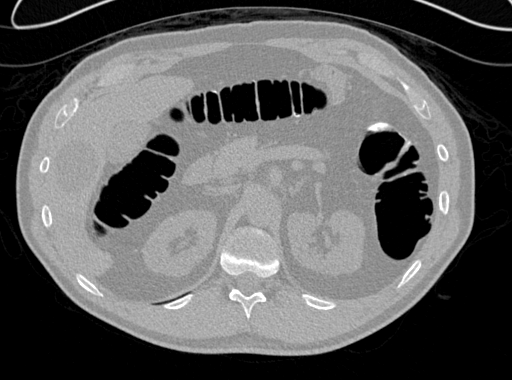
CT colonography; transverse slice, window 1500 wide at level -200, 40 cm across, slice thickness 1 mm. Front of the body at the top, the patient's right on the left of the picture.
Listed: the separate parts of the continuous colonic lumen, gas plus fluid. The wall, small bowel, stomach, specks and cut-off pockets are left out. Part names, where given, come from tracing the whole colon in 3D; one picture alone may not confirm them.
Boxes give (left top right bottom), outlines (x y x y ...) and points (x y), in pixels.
Patient prone: fluid settles along the anterior wall.
Height: about 17 cm above the top of the iliac crests. 12 separate pieces of colon lumen.
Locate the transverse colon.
Transverse colon running into the right colic (hepatic) flexure, on the patient's right, outline (142 151 165 157 174 164 173 172 169 176 159 175 167 181 163 191 155 190 153 198 146 193 143 195 150 204 141 215 132 218 121 213 127 223 111 226 95 213 103 188), 3.0 cm wide, no fluid; on the patient's right, outline (159 135 167 136 176 143 178 150 175 155 167 154 147 146 147 144 151 140), 1.3 cm wide, no fluid; on the patient's right, (171 109 181 120), 0.7 cm wide, no fluid; on the patient's right, (191 94 204 121), 0.9 cm wide, gas only; on the patient's right, (207 92 220 123), 0.9 cm wide, filled with gas; near the midline, (220 83 257 121), 2.1 cm wide, gas-filled, no fluid; near the midline, (258 80 291 119), 2.3 cm wide, no fluid; on the patient's left, (291 82 300 112), 0.6 cm wide, filled with gas; on the patient's left, (302 83 325 112), 1.4 cm wide, filled with gas.
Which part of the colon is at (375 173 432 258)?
Descending colon running into the splenic flexure, 3.7 cm wide, filled with gas.
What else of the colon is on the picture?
Splenic flexure, on the patient's left, outline (377 123 387 124 390 131 397 133 403 139 403 142 392 160 387 161 377 171 370 174 365 171 359 152 365 138 375 133 374 130 368 128), 2.5 cm wide, fluid fills about 10%, contrast-tagged, about 550 HU, up to 9 mm deep, fluid at (368 123 390 133).
Splenic flexure, on the patient's left, outline (411 146 413 146 418 155 417 159 411 161 411 163 414 166 408 167 385 178 385 173 387 171 394 169 398 165 400 159 409 150), 0.9 cm wide, filled with gas.
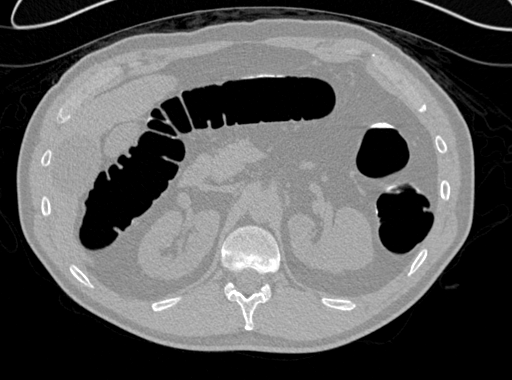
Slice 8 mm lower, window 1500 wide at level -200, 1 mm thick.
6 separate pieces of colon lumen.
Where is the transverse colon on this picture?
Transverse colon running into the right colic (hepatic) flexure, on the patient's right, outline (146 132 182 143 182 159 160 156 177 166 175 174 123 230 112 227 117 234 111 242 98 248 86 247 80 238 80 228 89 192 101 172 109 181 112 165 123 168 119 157 130 158 129 150 138 145), 3.6 cm wide, gas only; on the patient's right, outline (154 109 159 110 164 118 159 120 162 123 170 126 175 135 148 126 148 123 150 121 156 119 154 116 151 115), 0.8 cm wide, no fluid; on the patient's right, outline (175 97 179 100 186 115 190 126 189 131 180 131 161 106 161 104 165 101), 1.4 cm wide, no fluid; across the midline, (182 74 334 128), 3.6 cm wide, a little fluid, up to 4 mm deep, fluid at (244 75 257 79); splenic flexure running into the transverse colon, on the patient's left, (357 123 408 177), 3.6 cm wide, 5% of it is fluid, tagged bright, near 850 HU, up to 5 mm deep, fluid at (371 123 392 128).
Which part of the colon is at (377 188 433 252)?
Descending colon running into the splenic flexure, 3.6 cm wide, gas only.
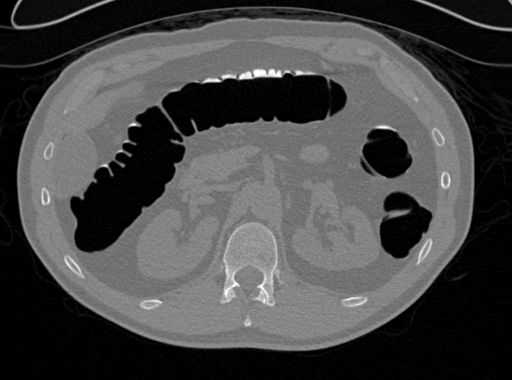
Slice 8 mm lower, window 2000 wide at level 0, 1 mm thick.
4 separate pieces of colon lumen.
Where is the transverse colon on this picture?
Transverse colon running into the right colic (hepatic) flexure, on the patient's right, outline (153 107 159 109 182 140 169 139 184 148 181 159 172 164 172 177 163 184 161 194 143 205 114 241 100 249 80 249 75 240 78 220 71 208 72 197 85 198 88 187 97 182 98 169 106 168 112 177 111 162 125 167 116 155 132 156 123 148 125 143 137 144 129 138 128 130 141 127 137 116), 4.2 cm wide, gas, with bright residue at its wall; across the midline, (162 69 345 135), 4.0 cm wide, fluid fills about 10%, contrast-tagged, about 780 HU, fluid at outline (256 69 262 69 266 71 272 69 281 72 285 71 287 73 290 71 303 71 309 73 307 75 296 76 293 76 290 73 285 73 282 77 279 78 261 77 241 80 227 78 221 82 207 82 202 84 202 81 208 78 220 78 223 75 227 74 238 76); on the patient's left, (363 125 411 177), 3.0 cm wide, about 5% fluid, tagged bright, near 560 HU, up to 4 mm deep, fluid at (375 125 391 129).
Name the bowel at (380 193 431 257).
Descending colon running into the splenic flexure, 2.7 cm wide, filled with gas.